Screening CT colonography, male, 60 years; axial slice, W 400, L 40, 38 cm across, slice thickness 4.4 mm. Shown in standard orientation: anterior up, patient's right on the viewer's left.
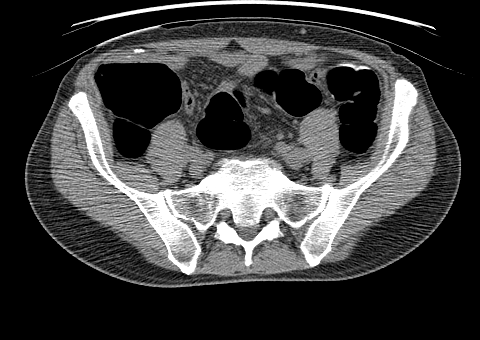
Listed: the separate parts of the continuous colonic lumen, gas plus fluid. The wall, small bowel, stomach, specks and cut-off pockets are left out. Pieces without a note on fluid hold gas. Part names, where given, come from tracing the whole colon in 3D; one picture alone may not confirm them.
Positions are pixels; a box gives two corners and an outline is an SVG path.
Patient prone (lying on the front): fluid settles along the anterior wall.
The slice lies about 5 cm below the top of the iliac crests. 6 separate pieces of colon lumen.
1. Cecum, on the patient's right: x1=96 y1=46 x2=180 y2=126; 5.2 cm wide; 20% of it is fluid, untagged (60 HU), up to 16 mm deep, fluid at x1=101 y1=46 x2=163 y2=65.
2. Cecum-ascending junction, on the patient's right: x1=115 y1=122 x2=148 y2=155; 2.1 cm wide.
3. Sigmoid colon near the rectum, near the midline: x1=197 y1=94 x2=247 y2=147; 2.6 cm wide.
4. Sigmoid colon, near the midline: x1=260 y1=73 x2=272 y2=88; 0.9 cm wide.
5. Sigmoid colon, on the patient's left: x1=278 y1=70 x2=320 y2=115; 2.6 cm wide.
6. Sigmoid colon near the descending colon, on the patient's left: x1=331 y1=68 x2=377 y2=151; 2.0 cm wide; gas, with bright residue at its wall.